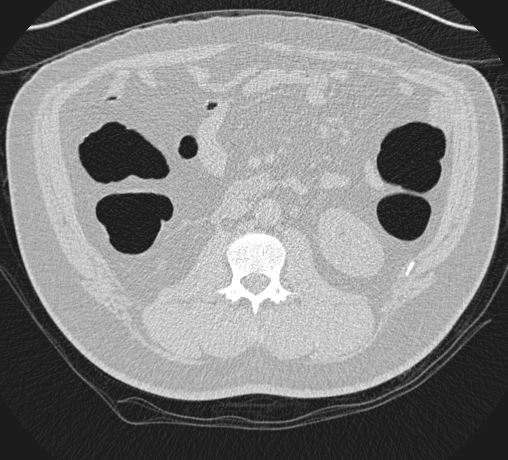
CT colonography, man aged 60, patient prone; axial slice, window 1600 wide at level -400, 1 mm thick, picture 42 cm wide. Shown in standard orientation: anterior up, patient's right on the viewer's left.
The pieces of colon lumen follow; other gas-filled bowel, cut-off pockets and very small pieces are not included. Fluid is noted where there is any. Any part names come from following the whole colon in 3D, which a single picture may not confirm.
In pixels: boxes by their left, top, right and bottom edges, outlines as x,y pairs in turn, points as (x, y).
The slice lies about 8 cm above the iliac crests. The open lumen of the colon shows in 4 places.
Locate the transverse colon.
On the patient's right, (l=79, t=122, r=168, b=182), 4.4 cm wide.
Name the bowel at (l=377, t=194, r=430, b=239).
Descending colon, 3.6 cm wide.
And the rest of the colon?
Ascending colon, on the patient's right, (l=96, t=193, r=172, b=253), 4.4 cm wide.
Sigmoid colon, on the patient's left, (l=377, t=122, r=444, b=192), 4.8 cm wide.